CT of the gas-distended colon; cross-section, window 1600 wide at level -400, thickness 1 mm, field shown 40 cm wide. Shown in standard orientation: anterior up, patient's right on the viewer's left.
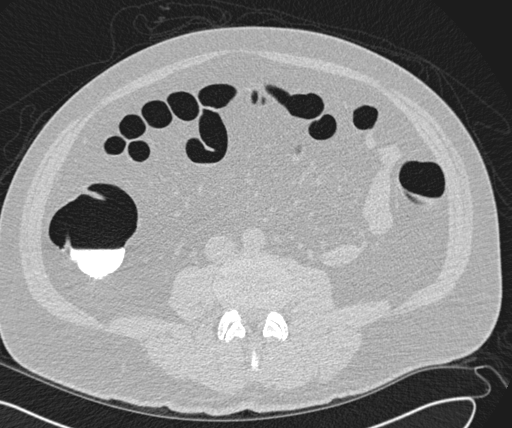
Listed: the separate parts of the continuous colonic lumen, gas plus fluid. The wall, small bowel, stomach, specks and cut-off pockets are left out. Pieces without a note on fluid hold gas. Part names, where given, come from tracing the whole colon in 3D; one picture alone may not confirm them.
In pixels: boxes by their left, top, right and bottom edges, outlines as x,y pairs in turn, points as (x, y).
The fluid lies against the back wall of the bowel, so the patient is supine (lying on the back).
The slice lies about 4 cm above the iliac crests. Colon lumen: 2 pieces.
1. Upper cecum or lowest ascending colon, on the patient's right: outline (95,184,117,187,131,199,136,210,135,228,122,245,119,265,99,277,84,272,72,257,73,246,67,233,61,247,49,234,55,214,79,196,106,200,101,193,89,189); 4.5 cm wide; about 25% fluid, contrast-tagged, about 860 HU, up to 25 mm deep, fluid at (l=71, t=246, r=123, b=277).
2. Descending colon, on the patient's left: (l=400, t=162, r=444, b=196); 2.5 cm wide.